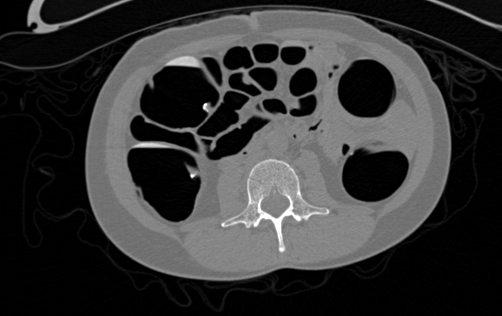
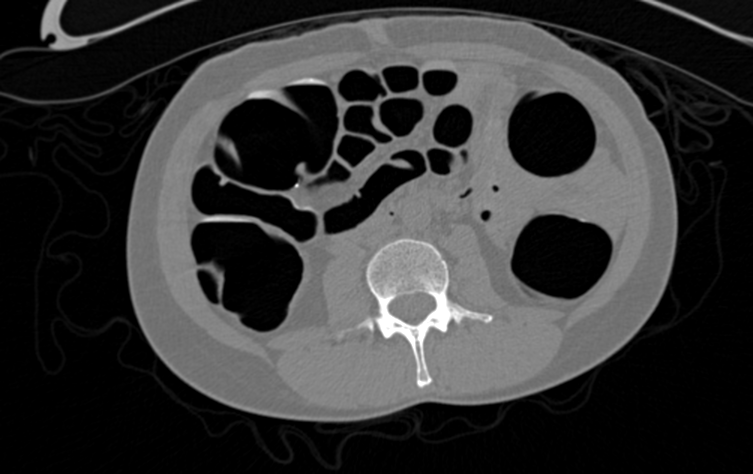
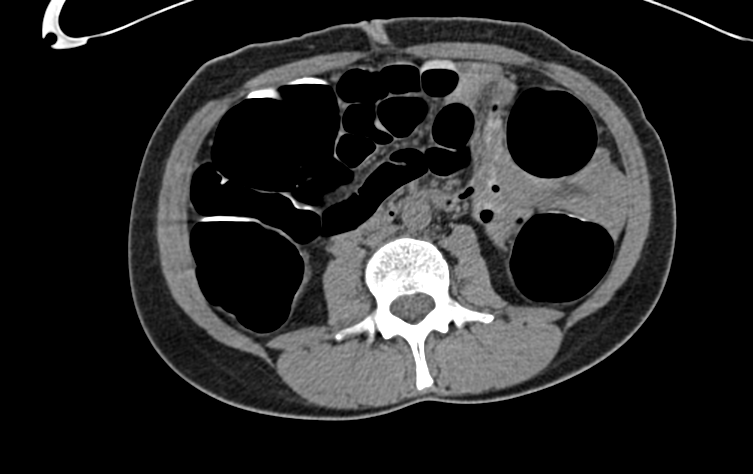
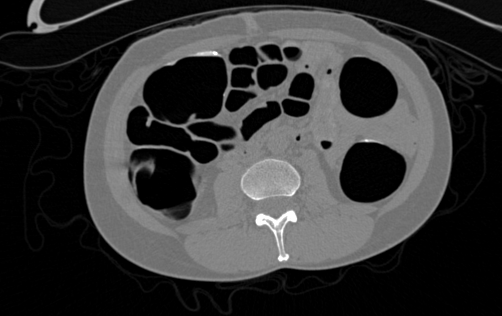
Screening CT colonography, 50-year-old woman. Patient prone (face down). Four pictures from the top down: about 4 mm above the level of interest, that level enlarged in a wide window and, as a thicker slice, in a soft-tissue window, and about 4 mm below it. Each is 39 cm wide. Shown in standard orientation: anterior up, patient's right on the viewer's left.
The slice lies about 6 cm above the iliac crests.
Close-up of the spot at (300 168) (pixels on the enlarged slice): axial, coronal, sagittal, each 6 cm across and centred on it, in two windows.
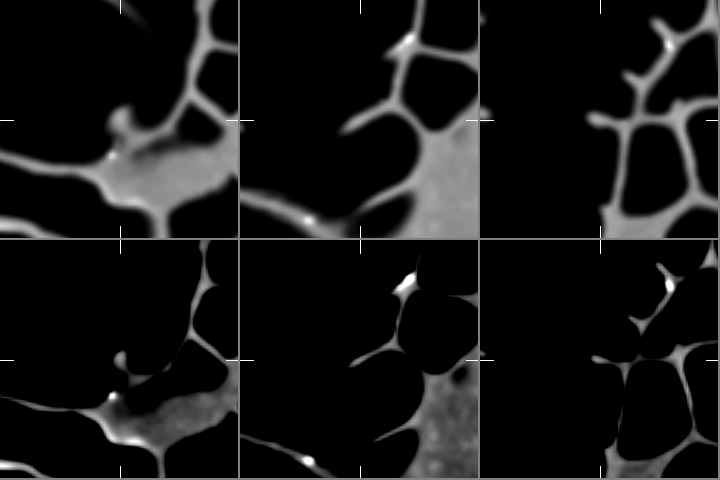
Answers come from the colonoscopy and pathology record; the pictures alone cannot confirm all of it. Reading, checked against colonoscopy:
No polyp was recorded on CT or at colonoscopy, so this is likely a fold or residue.